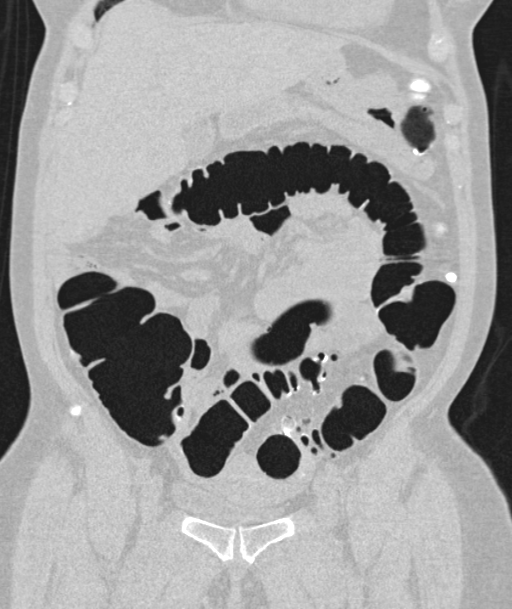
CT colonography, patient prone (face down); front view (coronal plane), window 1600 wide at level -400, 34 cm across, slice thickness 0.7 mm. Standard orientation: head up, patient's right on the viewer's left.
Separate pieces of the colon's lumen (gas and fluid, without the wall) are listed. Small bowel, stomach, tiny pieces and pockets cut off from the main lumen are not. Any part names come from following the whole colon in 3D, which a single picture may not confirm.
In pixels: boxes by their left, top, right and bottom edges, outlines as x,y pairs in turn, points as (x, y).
13 separate pieces of colon lumen.
1. Cecum near the ascending colon, on the patient's right: outline (87,272,108,276,115,283,108,294,130,287,149,293,154,305,139,324,158,314,167,314,177,318,190,339,190,352,178,366,181,375,162,395,170,400,173,390,179,387,178,404,169,415,174,429,170,434,159,434,160,441,155,445,142,443,128,434,93,387,89,371,105,361,105,357,83,365,82,355,70,343,65,315,86,308,99,298,61,308,58,294,65,282); 4.8 cm wide; no fluid.
2. Transverse colon, across the midline: outline (298,142,310,148,317,143,327,153,343,146,349,160,361,154,366,164,381,164,387,183,396,182,407,194,408,212,415,215,411,223,420,227,423,245,409,254,415,257,386,254,387,222,369,217,369,198,354,206,350,191,340,192,339,183,322,192,313,186,292,195,284,191,281,202,269,200,259,212,243,213,237,202,234,217,225,217,218,208,215,224,196,223,185,208,173,208,181,182,193,185,193,171,208,179,207,167,223,165,228,154,267,154,272,147,282,154); 3.5 cm wide; gas-filled, no fluid.
3. Sigmoid colon, on the patient's right: outline (221,400,227,402,247,427,233,442,218,472,212,476,201,476,190,466,182,441,194,431,202,416); 2.8 cm wide; gas only.
4. Sigmoid colon, near the midline: outline (245,382,253,383,269,402,267,409,256,417,254,421,231,396,239,385); 1.6 cm wide; no fluid.
5. Sigmoid colon, on the patient's left: outline (307,301,319,301,325,305,327,316,318,324,315,321,308,323,309,332,300,354,281,364,258,358,254,349,256,340,267,334,270,331,268,329,287,311); 2.5 cm wide; gas only.
6. Sigmoid colon, near the midline: (l=257, t=435, r=299, b=477); 2.6 cm wide; gas-filled, no fluid.
7. Sigmoid colon, near the midline: outline (276,371,279,371,283,374,288,389,286,392,282,388,280,390,278,398,273,394,264,378,265,372,273,374); 1.2 cm wide; filled with gas.
8. Sigmoid colon, on the patient's left: (l=300, t=359, r=319, b=388); 1.1 cm wide; gas-filled, no fluid.
9. Sigmoid colon near the descending colon, on the patient's left: outline (353,385,366,388,375,395,384,405,385,412,372,431,360,439,350,434,350,445,339,450,334,449,324,438,323,423,333,410,342,407,343,394); 2.7 cm wide; gas only.
10. Transverse colon, on the patient's left: outline (398,263,416,263,420,265,420,269,417,274,410,276,412,280,410,283,405,283,398,292,375,305,372,298,372,286,377,272,383,265); 1.8 cm wide; gas-filled, no fluid.
11. Sigmoid colon, on the patient's left: outline (380,351,387,351,390,355,392,371,396,373,403,372,412,374,414,378,409,392,400,399,393,400,388,398,379,387,374,361); 1.8 cm wide; filled with gas.
12. Transverse colon, on the patient's left: outline (431,281,444,283,452,289,453,304,433,342,427,347,416,343,410,349,394,333,387,331,379,311,396,301,410,303,416,286); 2.8 cm wide; no fluid.
13. Transverse colon near the splenic flexure, on the patient's left: outline (412,109,417,109,422,114,421,117,423,121,431,126,432,134,430,138,423,143,425,145,425,149,423,150,419,150,418,146,405,134,405,124,408,122,408,115,412,111); 1.6 cm wide; almost all gas.